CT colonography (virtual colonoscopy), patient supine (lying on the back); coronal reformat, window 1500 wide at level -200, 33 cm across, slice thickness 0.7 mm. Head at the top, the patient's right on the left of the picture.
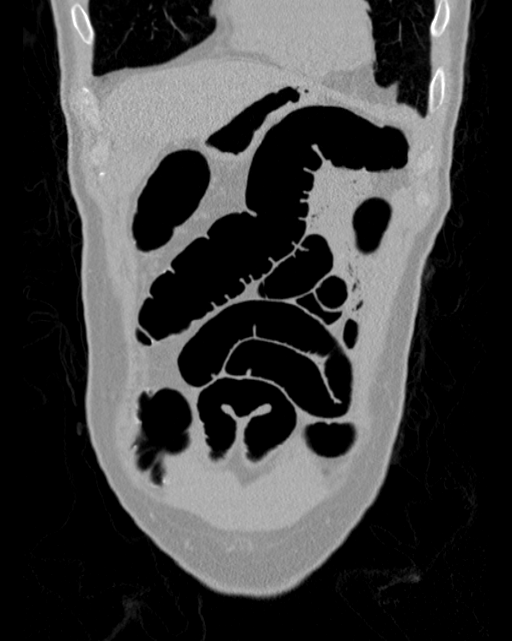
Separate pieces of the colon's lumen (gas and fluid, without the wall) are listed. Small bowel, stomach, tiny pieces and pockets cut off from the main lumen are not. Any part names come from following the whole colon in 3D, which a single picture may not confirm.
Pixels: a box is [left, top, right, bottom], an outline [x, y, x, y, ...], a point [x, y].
4 separate pieces of colon lumen.
1. Transverse colon running into the right colic (hepatic) flexure, on the patient's right: outline [188, 150, 198, 152, 207, 164, 209, 177, 204, 193, 190, 215, 171, 229, 166, 242, 156, 248, 141, 249, 133, 231, 139, 197, 168, 154]; 3.5 cm wide; gas-filled, no fluid.
2. Transverse colon, across the midline: outline [308, 107, 346, 109, 380, 129, 398, 130, 406, 141, 406, 162, 375, 171, 335, 166, 316, 142, 311, 144, 321, 162, 316, 169, 302, 168, 312, 175, 312, 185, 298, 200, 307, 205, 306, 215, 297, 217, 304, 222, 298, 242, 291, 240, 293, 248, 277, 260, 268, 256, 271, 266, 259, 277, 249, 274, 249, 282, 239, 277, 243, 289, 234, 297, 224, 293, 225, 302, 211, 301, 212, 309, 200, 318, 157, 340, 139, 321, 145, 300, 154, 297, 152, 284, 167, 271, 174, 275, 172, 261, 194, 240, 208, 240, 218, 219, 258, 215, 246, 202, 255, 153, 273, 126]; 4.0 cm wide; filled with gas.
3. Cecum, on the patient's right: [139, 389, 190, 468]; 3.0 cm wide; gas-filled, no fluid.
4. Descending colon, on the patient's left: [353, 199, 389, 251]; 2.1 cm wide; filled with gas.